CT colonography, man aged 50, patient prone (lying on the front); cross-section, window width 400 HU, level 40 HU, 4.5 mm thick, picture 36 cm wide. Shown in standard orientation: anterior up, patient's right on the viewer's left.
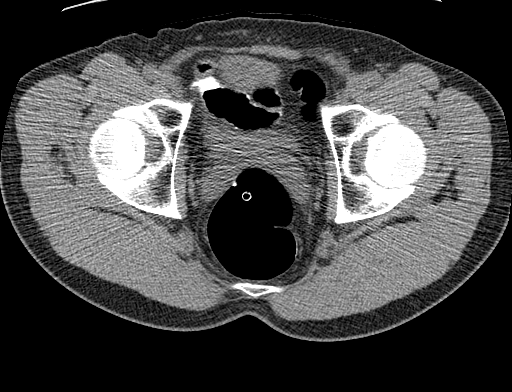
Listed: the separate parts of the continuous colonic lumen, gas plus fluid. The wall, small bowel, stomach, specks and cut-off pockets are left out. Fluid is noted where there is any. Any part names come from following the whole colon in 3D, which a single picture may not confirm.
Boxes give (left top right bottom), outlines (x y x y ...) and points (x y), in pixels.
The slice lies about 14 cm below the iliac crests. Colon lumen: 2 pieces.
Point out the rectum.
Near the midline, (209 171 294 277), 4.4 cm wide.
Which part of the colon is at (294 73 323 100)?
Sigmoid colon, 1.2 cm wide.